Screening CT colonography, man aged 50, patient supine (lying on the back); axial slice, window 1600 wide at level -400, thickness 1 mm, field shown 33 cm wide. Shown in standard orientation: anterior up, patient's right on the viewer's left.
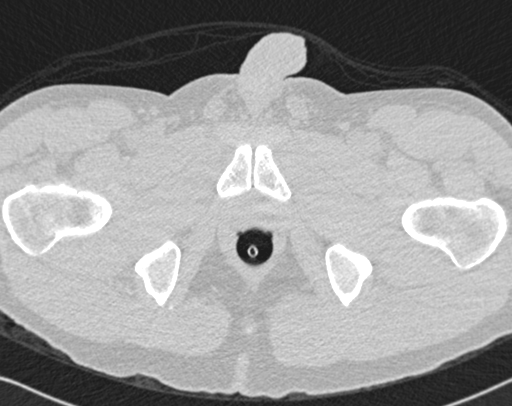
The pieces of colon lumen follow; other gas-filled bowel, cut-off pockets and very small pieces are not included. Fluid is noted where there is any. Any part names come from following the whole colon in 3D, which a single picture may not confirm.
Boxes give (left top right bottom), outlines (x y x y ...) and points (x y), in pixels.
Level: about 18 cm below the top of the iliac crests. One piece of colon lumen.
1. Rectum, near the midline: (237 231 271 263); 2.0 cm wide.